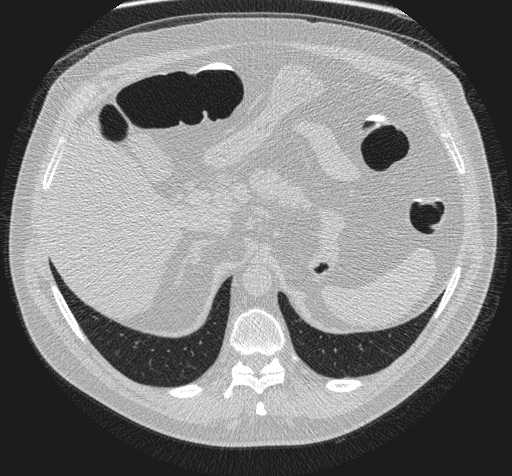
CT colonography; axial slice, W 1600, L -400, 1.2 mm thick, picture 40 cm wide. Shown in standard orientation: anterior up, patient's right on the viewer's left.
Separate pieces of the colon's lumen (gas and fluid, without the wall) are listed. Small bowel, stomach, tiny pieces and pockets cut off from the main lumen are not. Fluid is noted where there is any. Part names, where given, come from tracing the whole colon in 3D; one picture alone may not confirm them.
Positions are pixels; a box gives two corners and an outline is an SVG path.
The fluid lies against the anterior wall of the bowel, so the patient is prone.
The slice lies about 19 cm above the iliac crests. 4 separate pieces of colon lumen.
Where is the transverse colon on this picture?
On the patient's right, x1=100 y1=105 x2=127 y2=140, 1.8 cm wide; on the patient's right, x1=117 y1=63 x2=242 y2=127, 4.0 cm wide, about 5% fluid, contrast-tagged, about 990 HU, up to 8 mm deep, fluid at x1=197 y1=63 x2=232 y2=72; on the patient's left, outline M373 115L383 116L389 126H393L396 131L401 132L406 137L408 145L404 156L394 160L382 170H376L366 163L361 147L368 135L383 127L382 124L376 125L374 120L364 126L367 124L366 122L367 124L369 122L368 117Z, 2.8 cm wide, fluid fills about 10%, contrast-tagged, about 660 HU, up to 9 mm deep, fluid at x1=368 y1=115 x2=388 y2=126.
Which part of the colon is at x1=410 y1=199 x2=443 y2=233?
Descending colon, 1.8 cm wide, 5% of it is fluid, up to 5 mm deep, fluid at x1=416 y1=199 x2=427 y2=205.
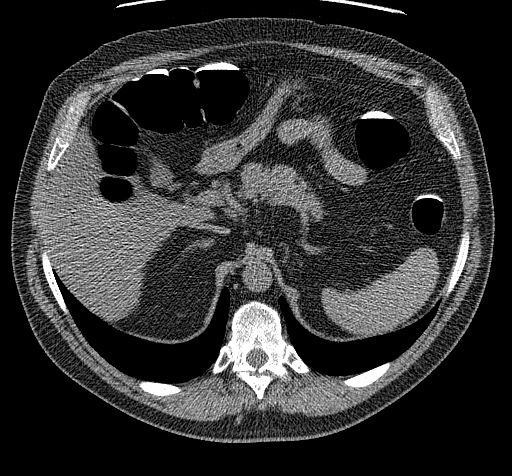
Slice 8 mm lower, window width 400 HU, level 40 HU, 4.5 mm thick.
6 separate pieces of colon lumen.
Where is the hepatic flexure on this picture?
On the patient's right, x1=103 y1=146 x2=133 y2=174, 1.7 cm wide; on the patient's right, outline M111 179L122 181L126 185L123 187L125 189L122 193H119V195L118 194L116 197L115 195H108V192L105 191L108 189L106 188L108 187L106 184L109 183V180Z, 1.2 cm wide.
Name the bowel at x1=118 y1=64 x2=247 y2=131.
Transverse colon, 4.1 cm wide, about 5% fluid, contrast-tagged, about 900 HU, up to 7 mm deep, fluid at x1=199 y1=64 x2=238 y2=72 and x1=148 y1=70 x2=167 y2=76.
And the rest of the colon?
Transverse colon near the hepatic flexure, on the patient's right, x1=94 y1=103 x2=135 y2=144, 2.5 cm wide.
Transverse colon, on the patient's left, x1=356 y1=112 x2=408 y2=167, 3.5 cm wide, fluid fills about 10%, tagged (1080 HU), up to 6 mm deep, fluid at x1=362 y1=112 x2=391 y2=119.
Descending colon, on the patient's left, x1=413 y1=195 x2=441 y2=233, 2.0 cm wide, about 10% fluid, tagged bright, near 420 HU, up to 5 mm deep, fluid at x1=418 y1=195 x2=436 y2=201.
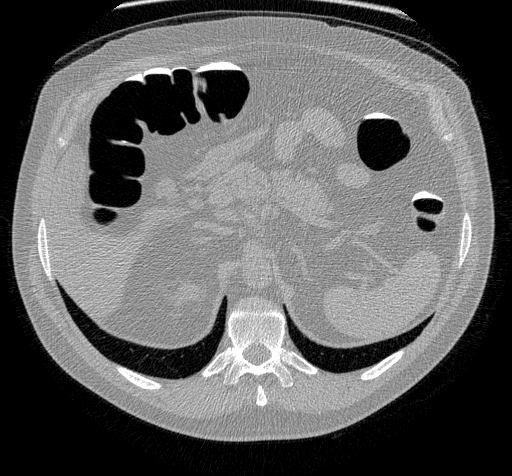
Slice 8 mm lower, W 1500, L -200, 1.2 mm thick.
The open lumen of the colon shows in 6 places.
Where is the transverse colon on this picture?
Transverse colon running into the hepatic flexure, on the patient's right, outline M175 67H185L190 73L198 120L191 123L180 111L184 126L171 134H161L157 129L152 132L144 120L135 117L134 122L142 132L138 143L107 138L112 145L141 151L143 172L138 176L121 175L137 181L140 193L134 203L126 206L95 202L89 189L90 177L95 172L90 166L89 149L95 111L126 78L150 69Z, 4.3 cm wide, about 5% fluid, contrast-tagged, about 900 HU, fluid at x1=125 y1=68 x2=174 y2=84; on the patient's right, x1=198 y1=62 x2=248 y2=121, 3.1 cm wide, about 15% fluid, contrast-tagged, about 960 HU, up to 9 mm deep, fluid at x1=198 y1=62 x2=240 y2=72; on the patient's left, x1=357 y1=113 x2=409 y2=170, 3.5 cm wide, about 5% fluid, tagged bright, near 950 HU, up to 6 mm deep, fluid at x1=365 y1=113 x2=392 y2=120.
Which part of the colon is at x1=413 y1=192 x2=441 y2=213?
Descending colon, 1.5 cm wide, about 35% fluid, tagged (920 HU), up to 8 mm deep, fluid at x1=413 y1=192 x2=440 y2=201.
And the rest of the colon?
Hepatic flexure, on the patient's right, x1=95 y1=209 x2=115 y2=221, 0.9 cm wide.
Descending colon, on the patient's left, x1=418 y1=218 x2=434 y2=230, 0.7 cm wide.